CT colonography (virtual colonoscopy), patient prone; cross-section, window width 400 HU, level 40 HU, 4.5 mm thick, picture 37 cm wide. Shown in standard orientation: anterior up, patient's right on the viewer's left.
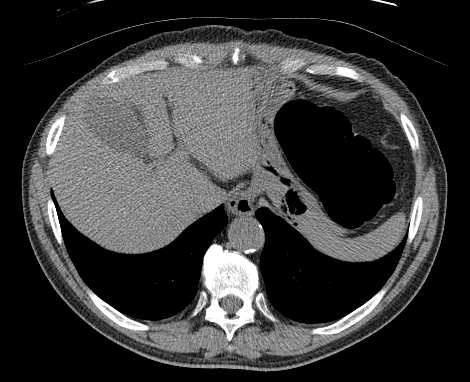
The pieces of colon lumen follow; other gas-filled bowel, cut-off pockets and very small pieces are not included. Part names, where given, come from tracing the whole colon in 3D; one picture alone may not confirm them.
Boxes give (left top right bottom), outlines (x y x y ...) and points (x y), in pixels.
Level: about 20 cm above the iliac crests. The open lumen of the colon shows in one place.
Loop of colon, on the patient's left, at outline (295 101 338 113 349 125 341 138 352 134 352 139 364 139 370 146 365 152 377 152 390 167 394 184 391 198 356 226 335 220 320 191 304 181 288 158 275 125 283 107): 5.3 cm wide, gas only.